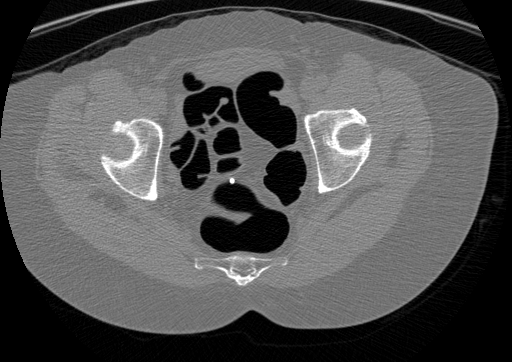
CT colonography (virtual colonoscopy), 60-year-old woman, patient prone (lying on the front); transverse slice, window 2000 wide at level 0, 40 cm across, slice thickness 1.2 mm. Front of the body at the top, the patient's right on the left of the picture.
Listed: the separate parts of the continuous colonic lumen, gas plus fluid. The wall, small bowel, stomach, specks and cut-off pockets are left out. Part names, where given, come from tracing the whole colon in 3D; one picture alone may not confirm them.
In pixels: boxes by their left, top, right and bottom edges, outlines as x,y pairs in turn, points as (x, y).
Level: about 13 cm below the iliac crests. The open lumen of the colon shows in 5 places.
1. Rectum near the sigmoid colon, near the midline: outline (228,183,248,189,261,207,284,215,288,230,278,246,264,252,241,249,221,251,203,239,201,225,206,218,217,217,239,225,254,215,250,211,227,208,216,201,214,192); 3.1 cm wide; no fluid.
2. Sigmoid colon, near the midline: (l=213, t=128, r=240, b=154); 1.7 cm wide; filled with gas.
3. Sigmoid colon, near the midline: (l=218, t=158, r=239, b=171); 0.9 cm wide; filled with gas.
4. Sigmoid colon, near the midline: outline (260,72,277,74,282,81,279,89,270,89,267,92,277,99,280,106,289,108,293,113,295,137,292,143,276,147,256,133,243,119,237,101,237,89,244,80); 2.9 cm wide; no fluid.
5. Sigmoid colon, near the midline: (l=264, t=151, r=305, b=205); 2.9 cm wide; filled with gas.